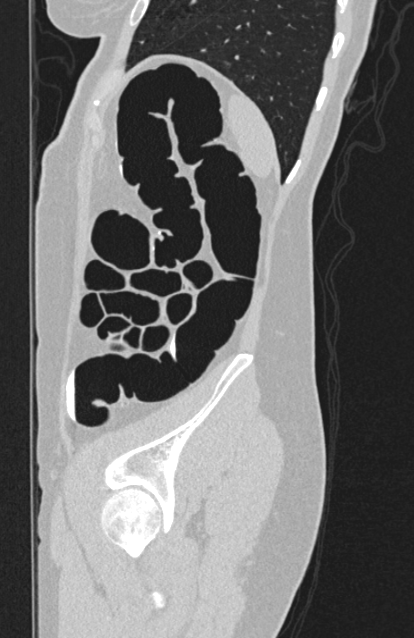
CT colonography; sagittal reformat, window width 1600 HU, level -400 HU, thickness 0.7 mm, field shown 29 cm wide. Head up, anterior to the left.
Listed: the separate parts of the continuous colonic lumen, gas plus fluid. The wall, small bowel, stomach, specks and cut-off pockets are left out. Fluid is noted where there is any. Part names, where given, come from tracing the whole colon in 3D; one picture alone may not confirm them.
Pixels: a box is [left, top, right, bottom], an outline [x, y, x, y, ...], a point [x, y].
Patient prone (lying on the front): fluid settles along the front wall.
The plane lies 9 cm left of the midline. The open lumen of the colon shows in 3 places.
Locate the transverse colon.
[92, 210, 148, 269], 3.4 cm wide; stretch from the descending colon to the transverse colon, outline [166, 64, 189, 68, 218, 96, 221, 131, 200, 147, 222, 145, 235, 154, 243, 168, 237, 175, 253, 185, 260, 217, 253, 277, 225, 270, 216, 257, 206, 200, 195, 178, 204, 159, 193, 164, 183, 159, 171, 97, 165, 114, 147, 114, 164, 120, 170, 142, 166, 159, 177, 168, 173, 176, 187, 181, 193, 200, 188, 207, 199, 213, 202, 237, 193, 257, 175, 258, 173, 267, 156, 264, 155, 241, 164, 240, 162, 233, 174, 235, 154, 223, 163, 209, 149, 207, 140, 197, 141, 184, 124, 176, 117, 120, 121, 95, 132, 79], 3.6 cm wide, gas-filled; some tagged residue lies along the wall.
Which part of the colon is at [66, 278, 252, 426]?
Stretch from the sigmoid colon to the descending colon, 3.0 cm wide, 5% of it is fluid, tagged bright, near 780 HU, up to 8 mm deep, fluid at [66, 373, 76, 419].